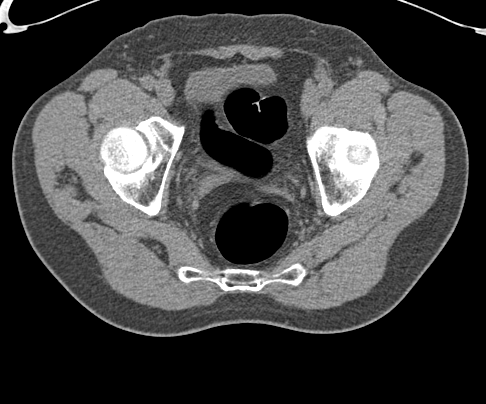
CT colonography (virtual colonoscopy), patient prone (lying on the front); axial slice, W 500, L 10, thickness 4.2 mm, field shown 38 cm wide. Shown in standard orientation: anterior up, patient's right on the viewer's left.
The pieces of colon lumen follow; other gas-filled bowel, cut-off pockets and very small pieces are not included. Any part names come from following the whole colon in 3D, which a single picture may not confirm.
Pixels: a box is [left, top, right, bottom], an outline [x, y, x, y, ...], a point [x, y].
Height: about 12 cm below the iliac crests. Colon lumen: 3 pieces.
1. Colon, near the midline: outline [208, 122, 220, 131, 230, 133, 262, 148, 267, 154, 268, 161, 265, 166, 257, 171, 253, 169, 249, 171, 211, 153, 202, 138, 204, 127]; 2.1 cm wide; no fluid.
2. Rectum, near the midline: [216, 205, 286, 262]; 4.0 cm wide; gas-filled, no fluid.
3. Colon, near the midline: [225, 90, 285, 142]; 2.3 cm wide; gas only.